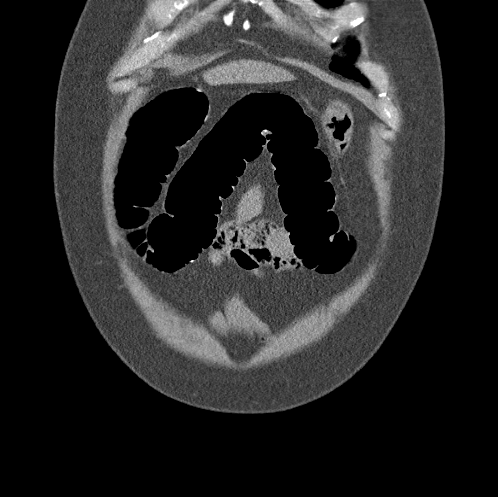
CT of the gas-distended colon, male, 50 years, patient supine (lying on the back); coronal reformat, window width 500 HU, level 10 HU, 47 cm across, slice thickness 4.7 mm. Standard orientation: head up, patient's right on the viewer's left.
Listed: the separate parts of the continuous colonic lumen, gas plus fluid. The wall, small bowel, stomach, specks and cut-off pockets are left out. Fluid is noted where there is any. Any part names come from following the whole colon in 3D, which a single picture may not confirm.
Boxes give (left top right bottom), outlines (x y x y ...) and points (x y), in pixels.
3 separate pieces of colon lumen.
Loop of colon, on the patient's right, at outline (185 89 204 96 207 107 202 122 183 142 172 144 176 159 169 171 161 173 163 180 155 181 159 184 155 199 148 206 125 205 143 209 142 222 124 225 117 189 132 120 161 96): 4.5 cm wide, gas, with bright residue at its wall. Loop of colon, on the patient's right, at (133 233 142 243): 0.6 cm wide. Loop of colon, across the midline, at outline (253 95 286 96 310 120 316 134 312 148 329 168 322 181 334 194 325 212 333 213 337 227 327 239 333 243 343 232 351 253 333 271 319 270 319 262 309 267 295 253 298 245 284 223 290 213 283 210 282 184 268 148 272 138 267 136 274 133 266 127 259 132 264 142 258 154 242 157 243 169 229 184 230 192 216 197 220 205 212 213 211 242 200 244 196 256 177 268 161 269 148 259 149 251 156 251 149 231 160 215 176 216 166 207 170 186 229 110): 4.5 cm wide, gas, with bright residue at its wall.